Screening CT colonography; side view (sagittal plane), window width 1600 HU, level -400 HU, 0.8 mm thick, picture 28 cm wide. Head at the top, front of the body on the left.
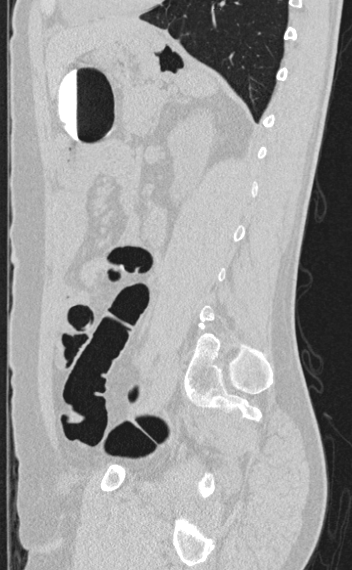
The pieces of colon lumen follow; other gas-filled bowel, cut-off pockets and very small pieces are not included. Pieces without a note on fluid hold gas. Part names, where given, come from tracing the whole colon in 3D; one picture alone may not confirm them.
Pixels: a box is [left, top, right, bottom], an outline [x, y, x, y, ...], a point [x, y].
Patient prone (lying on the front): fluid settles along the front wall.
The plane lies 4 cm left of the midline. The open lumen of the colon shows in 5 places.
1. Colonic loop: [59, 69, 113, 141]; 4.2 cm wide; about 35% fluid, contrast-tagged, about 720 HU, up to 16 mm deep, fluid at [59, 69, 79, 139].
2. Colonic loop: outline [105, 317, 128, 329, 122, 348, 110, 360, 105, 373, 102, 371, 99, 375, 105, 380, 104, 391, 93, 392, 104, 399, 106, 424, 99, 441, 91, 445, 78, 438, 70, 439, 65, 434, 62, 415, 66, 416, 68, 424, 79, 424, 85, 416, 65, 400, 63, 393, 77, 360]; 2.4 cm wide.
3. Colonic loop: [105, 422, 155, 456]; 2.4 cm wide.
4. Colonic loop: outline [139, 283, 143, 284, 147, 289, 148, 300, 142, 312, 132, 324, 118, 317, 109, 309, 117, 296, 124, 289]; 2.3 cm wide.
5. Colonic loop: outline [142, 416, 144, 416, 145, 418, 146, 416, 153, 416, 154, 418, 157, 418, 164, 423, 167, 429, 167, 435, 162, 441, 157, 442, 137, 422, 136, 420, 138, 418, 141, 418]; 1.4 cm wide.